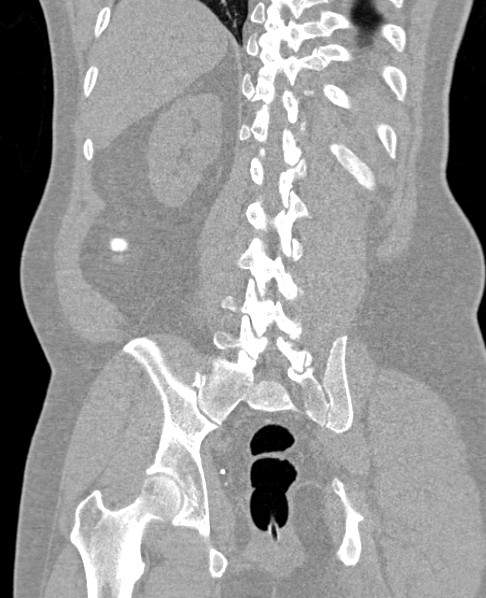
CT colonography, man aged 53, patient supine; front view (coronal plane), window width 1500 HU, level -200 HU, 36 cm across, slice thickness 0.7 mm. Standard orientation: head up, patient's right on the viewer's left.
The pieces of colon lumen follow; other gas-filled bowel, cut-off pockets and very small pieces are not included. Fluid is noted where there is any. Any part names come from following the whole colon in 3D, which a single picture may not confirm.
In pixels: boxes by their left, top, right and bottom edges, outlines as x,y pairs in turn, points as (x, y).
Colon lumen: 3 pieces.
1. Cecum-ascending junction, on the patient's right: (l=111, t=238, r=126, b=251); 0.9 cm wide; fluid-filled, almost no gas, tagged bright, near 750 HU.
2. Rectum, near the midline: (l=251, t=425, r=293, b=454); 1.9 cm wide.
3. Rectum: (l=251, t=458, r=295, b=529); 2.8 cm wide.